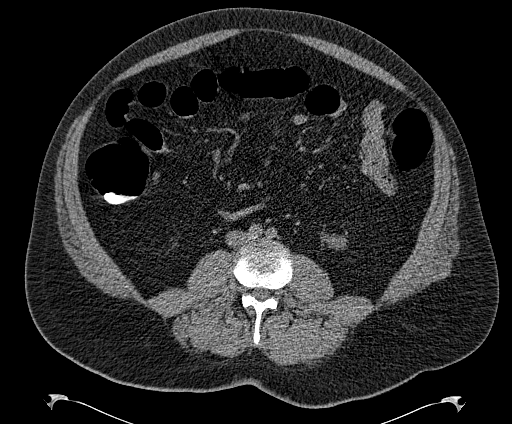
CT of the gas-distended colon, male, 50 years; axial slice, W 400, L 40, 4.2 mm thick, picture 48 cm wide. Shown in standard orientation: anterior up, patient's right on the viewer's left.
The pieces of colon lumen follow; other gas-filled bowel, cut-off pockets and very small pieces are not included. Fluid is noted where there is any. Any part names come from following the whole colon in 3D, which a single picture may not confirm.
Pixels: a box is [left, top, right, bottom], an outline [x, y, x, y, ...], a point [x, y].
Patient supine (lying on the back): fluid settles along the back wall.
The slice lies about 3 cm above the top of the iliac crests. Colon lumen: 3 pieces.
Ascending colon, on the patient's right, at outline [108, 146, 115, 146, 138, 160, 141, 161, 143, 158, 147, 160, 147, 172, 142, 181, 138, 183, 136, 181, 136, 184, 118, 190, 121, 195, 119, 203, 109, 202, 93, 184, 94, 174, 90, 175, 87, 171, 87, 163, 91, 155]: 3.9 cm wide, 10% of it is fluid, contrast-tagged, about 610 HU, up to 12 mm deep, fluid at [103, 191, 121, 203]. Ascending colon, on the patient's right, at [130, 184, 143, 198]: 0.6 cm wide. Descending colon, on the patient's left, at [394, 110, 431, 166]: 2.5 cm wide.
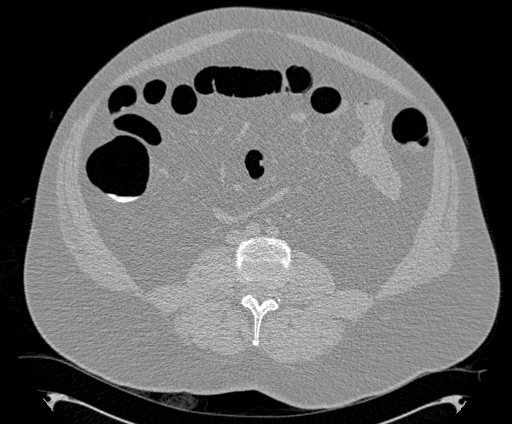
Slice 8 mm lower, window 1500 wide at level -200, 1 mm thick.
The open lumen of the colon shows in 2 places.
Ascending colon, on the patient's right, at [86, 136, 148, 201]: 5.2 cm wide, 5% of it is fluid, contrast-tagged, about 540 HU, up to 8 mm deep, fluid at [108, 193, 136, 201]. Descending colon, on the patient's left, at [392, 108, 427, 145]: 3.0 cm wide.
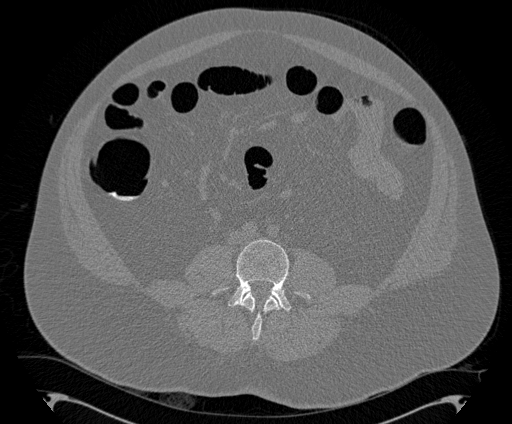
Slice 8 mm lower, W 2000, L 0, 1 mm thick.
2 separate pieces of colon lumen.
Ascending colon, on the patient's right, at [90, 139, 149, 200]: 4.7 cm wide, 5% of it is fluid, tagged (560 HU), fluid at [109, 191, 136, 200]. Descending colon, on the patient's left, at [394, 108, 425, 143]: 2.7 cm wide.